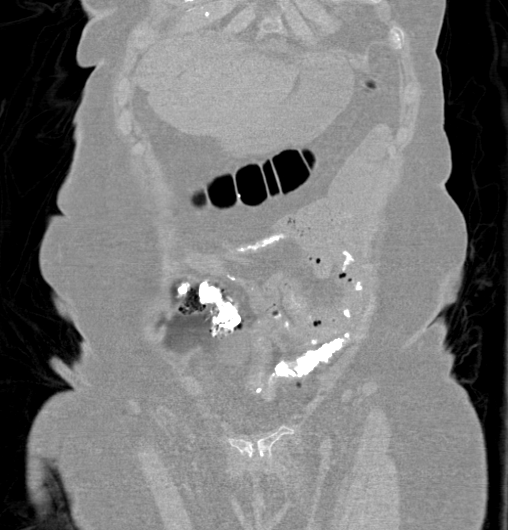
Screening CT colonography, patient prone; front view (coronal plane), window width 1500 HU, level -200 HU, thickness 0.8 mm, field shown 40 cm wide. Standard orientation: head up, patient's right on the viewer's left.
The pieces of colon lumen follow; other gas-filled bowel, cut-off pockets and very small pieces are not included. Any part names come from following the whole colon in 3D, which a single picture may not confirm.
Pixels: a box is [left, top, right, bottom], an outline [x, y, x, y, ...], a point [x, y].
The open lumen of the colon shows in 6 places.
1. Cecum, on the patient's right: outline [201, 281, 209, 281, 213, 285, 219, 286, 220, 294, 226, 302, 231, 303, 236, 308, 240, 317, 237, 323, 240, 326, 237, 324, 234, 326, 233, 336, 231, 334, 229, 336, 228, 334, 220, 334, 224, 338, 224, 343, 219, 346, 214, 345, 210, 340, 211, 333, 208, 333, 207, 328, 209, 321, 201, 318, 206, 314, 205, 307, 200, 303, 198, 295, 196, 301, 192, 295, 198, 295, 197, 285]; 2.4 cm wide; fluid-filled, almost no gas, tagged (1200 HU).
2. Transverse colon, on the patient's right: [208, 175, 235, 207]; 2.0 cm wide; gas only.
3. Transverse colon, near the midline: [236, 165, 266, 205]; 2.0 cm wide; filled with gas.
4. Transverse colon, near the midline: outline [267, 161, 270, 164, 278, 189, 278, 191, 273, 194, 270, 192, 263, 168]; 0.7 cm wide; no fluid.
5. Transverse colon, near the midline: [273, 150, 308, 192]; 2.2 cm wide; gas only.
6. Transverse colon, on the patient's left: [303, 150, 313, 166]; 0.6 cm wide; filled with gas.